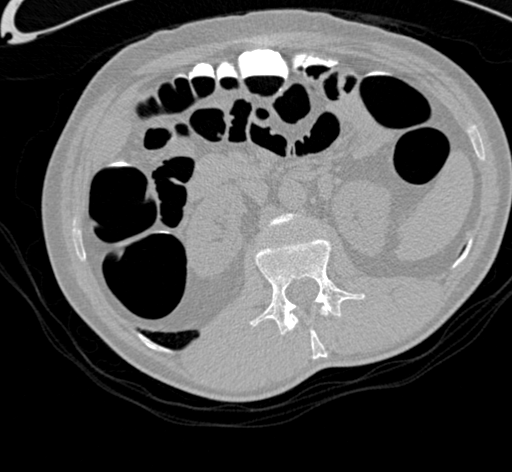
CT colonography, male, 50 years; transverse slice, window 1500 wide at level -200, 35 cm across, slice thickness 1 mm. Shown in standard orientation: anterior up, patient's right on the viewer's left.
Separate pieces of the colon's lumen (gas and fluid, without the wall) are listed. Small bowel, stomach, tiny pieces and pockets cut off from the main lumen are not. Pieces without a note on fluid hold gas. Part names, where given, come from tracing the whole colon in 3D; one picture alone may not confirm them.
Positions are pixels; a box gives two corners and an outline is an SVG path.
The fluid lies against the anterior wall of the bowel, so the patient is prone.
Level: about 8 cm above the top of the iliac crests. The open lumen of the colon shows in 7 places.
1. Transverse colon running into the right colic (hepatic) flexure, on the patient's right: x1=89 y1=161 x2=156 y2=242; 3.7 cm wide; under 5% fluid, contrast-tagged, about 680 HU, up to 5 mm deep, fluid at x1=110 y1=161 x2=129 y2=168.
2. Ascending colon, on the patient's right: x1=103 y1=234 x2=185 y2=318; 4.8 cm wide.
3. Transverse colon, on the patient's right: x1=139 y1=98 x2=158 y2=115; 0.7 cm wide.
4. Transverse colon, on the patient's right: outline M200 63L208 64L216 69V78L213 79L212 91L205 96H199L190 77L187 82L193 101L180 111H166L159 96L162 85L169 84L175 91V80L179 75L187 73L190 75L192 69Z; 1.7 cm wide; 25% of it is fluid, tagged bright, near 800 HU, up to 12 mm deep, fluid at x1=179 y1=63 x2=216 y2=80.
5. Transverse colon, on the patient's right: x1=219 y1=49 x2=285 y2=95; 2.9 cm wide; 70% of it is fluid, tagged bright, near 980 HU, up to 22 mm deep, fluid at x1=219 y1=49 x2=285 y2=80.
6. Transverse colon, on the patient's left: x1=360 y1=72 x2=429 y2=127; 3.2 cm wide; a little fluid, tagged bright, near 490 HU, up to 3 mm deep, fluid at x1=368 y1=72 x2=388 y2=76.
7. Descending colon, on the patient's left: x1=394 y1=128 x2=448 y2=183; 3.4 cm wide.
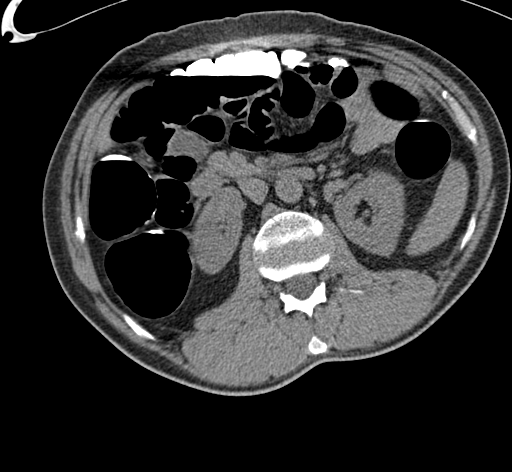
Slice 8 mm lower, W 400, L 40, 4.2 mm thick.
The open lumen of the colon shows in 5 places.
1. Transverse colon near the right colic (hepatic) flexure, on the patient's right: x1=91 y1=155 x2=154 y2=238; 4.2 cm wide; under 5% fluid, tagged bright, near 930 HU, up to 5 mm deep, fluid at x1=103 y1=155 x2=129 y2=161.
2. Ascending colon, on the patient's right: x1=106 y1=234 x2=189 y2=316; 4.9 cm wide.
3. Transverse colon, on the patient's right: outline M250 51L274 54V76L270 81H262L244 94L220 93L216 105L206 104L182 123L160 119L161 127L155 131L115 138V124L117 120L124 121L122 111L131 110L134 94L154 89L160 78L184 70L197 60L213 61Z; 3.1 cm wide; about 30% fluid, tagged (980 HU), up to 19 mm deep, fluid at x1=170 y1=51 x2=274 y2=78.
4. Transverse colon, on the patient's left: x1=380 y1=87 x2=411 y2=115; 1.5 cm wide.
5. Descending colon, on the patient's left: x1=397 y1=123 x2=449 y2=175; 3.3 cm wide.
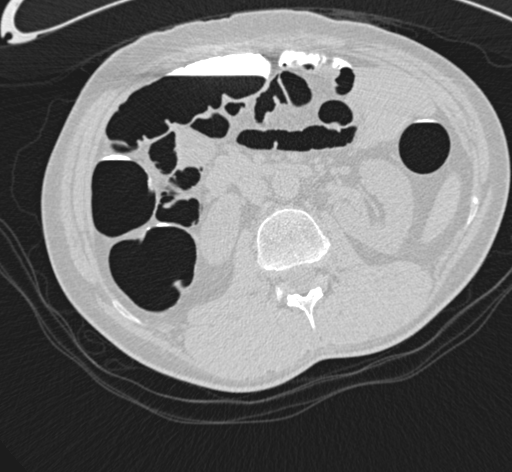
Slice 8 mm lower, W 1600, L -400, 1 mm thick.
4 separate pieces of colon lumen.
1. Transverse colon near the right colic (hepatic) flexure, on the patient's right: x1=92 y1=155 x2=154 y2=236; 3.9 cm wide; a little fluid, contrast-tagged, about 1050 HU, up to 4 mm deep, fluid at x1=103 y1=155 x2=127 y2=160.
2. Transverse colon, on the patient's right: outline M238 53H255L266 59V76L257 90L236 98L223 92L217 107L208 104L185 123L165 118L164 132L152 137L142 134L129 150L114 148L131 147L125 140L110 138L106 129L134 92L196 61Z; 3.3 cm wide; fluid fills about 25%, contrast-tagged, about 960 HU, up to 17 mm deep, fluid at x1=169 y1=53 x2=266 y2=77.
3. Ascending colon, on the patient's right: x1=109 y1=227 x2=195 y2=310; 4.0 cm wide; gas-filled; some tagged residue lies along the wall.
4. Descending colon, on the patient's left: x1=399 y1=119 x2=449 y2=173; 3.3 cm wide.